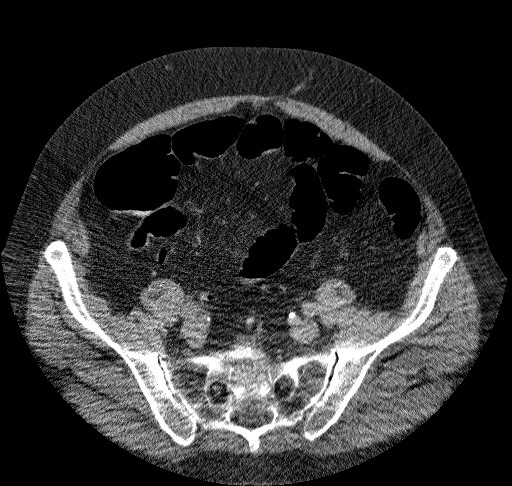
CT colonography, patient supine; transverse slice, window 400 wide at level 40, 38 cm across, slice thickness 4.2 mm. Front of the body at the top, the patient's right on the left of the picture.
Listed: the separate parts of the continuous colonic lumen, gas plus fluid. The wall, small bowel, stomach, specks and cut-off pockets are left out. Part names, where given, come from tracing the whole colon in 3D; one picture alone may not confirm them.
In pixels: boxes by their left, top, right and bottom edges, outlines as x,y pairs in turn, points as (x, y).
Level: about 7 cm below the top of the iliac crests. The open lumen of the colon shows in 2 places.
1. Colonic loop, on the patient's right: (l=95, t=136, r=176, b=213); 4.5 cm wide; under 5% fluid, up to 4 mm deep, fluid at (l=123, t=208, r=145, b=213).
2. Colonic loop, on the patient's left: outline (388,179,400,180,407,184,412,189,417,200,419,209,415,226,404,235,399,234,396,230,398,223,394,219,400,216,399,213,396,210,389,211,380,195,380,187); 2.2 cm wide; gas only.
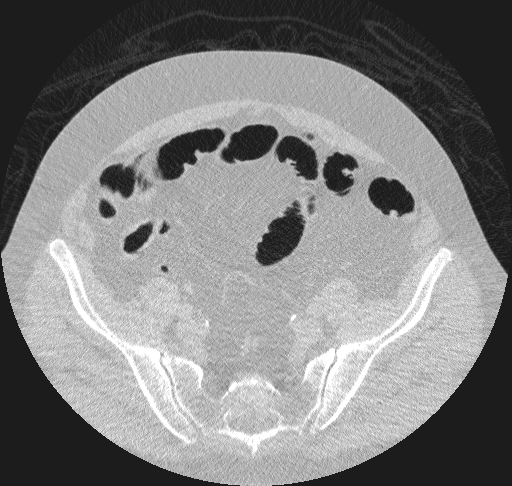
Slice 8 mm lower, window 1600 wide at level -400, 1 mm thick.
2 separate pieces of colon lumen.
1. Colonic loop, on the patient's right: outline (119,165,120,167,121,166,121,169,123,171,126,168,129,168,131,170,132,169,132,178,134,181,132,184,132,190,130,191,129,195,125,196,118,188,112,189,112,187,106,183,101,183,100,178,105,170,108,167,118,167); 1.6 cm wide; no fluid.
2. Colonic loop, on the patient's left: (l=368, t=178, r=413, b=215); 2.1 cm wide; gas-filled, no fluid.
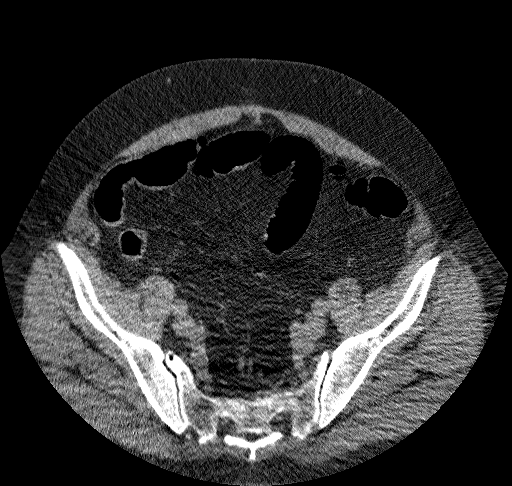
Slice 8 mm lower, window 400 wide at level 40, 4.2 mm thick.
One piece of colon lumen.
1. Colonic loop, on the patient's left: outline (374,178,380,178,388,183,390,182,401,192,405,204,396,215,386,214,380,210,372,213,365,203,358,203,349,197,350,194,348,191,354,190,356,183,362,180,365,181,363,198,367,200,372,192,371,182); 2.1 cm wide; filled with gas.